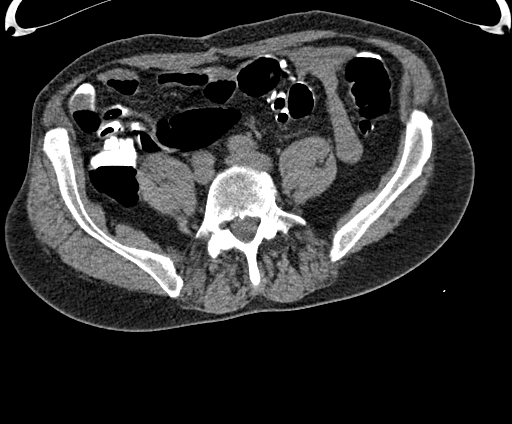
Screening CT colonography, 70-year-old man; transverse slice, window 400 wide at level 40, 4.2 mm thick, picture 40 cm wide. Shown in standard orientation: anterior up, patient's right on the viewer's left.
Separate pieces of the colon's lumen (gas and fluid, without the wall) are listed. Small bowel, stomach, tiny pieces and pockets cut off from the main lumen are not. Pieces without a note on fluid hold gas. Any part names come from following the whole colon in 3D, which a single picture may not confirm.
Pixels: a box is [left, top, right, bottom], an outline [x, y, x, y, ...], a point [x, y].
Position: prone (face down), as the fluid layers on the front side.
Level: about 4 cm below the top of the iliac crests. The open lumen of the colon shows in 4 places.
1. Cecum, on the patient's right: [92, 138, 137, 203]; 2.9 cm wide; 45% of it is fluid, contrast-tagged, about 780 HU, up to 25 mm deep, fluid at [95, 138, 134, 169].
2. Sigmoid colon, near the midline: outline [260, 59, 271, 61, 267, 70, 265, 83, 267, 86, 274, 83, 261, 93, 252, 93, 240, 86, 238, 76, 242, 70]; 2.0 cm wide.
3. Sigmoid colon, on the patient's left: [290, 84, 312, 116]; 1.7 cm wide.
4. Sigmoid colon, on the patient's left: [348, 53, 388, 114]; 2.4 cm wide; 5% of it is fluid, contrast-tagged, about 650 HU, up to 6 mm deep, fluid at [358, 53, 378, 60].
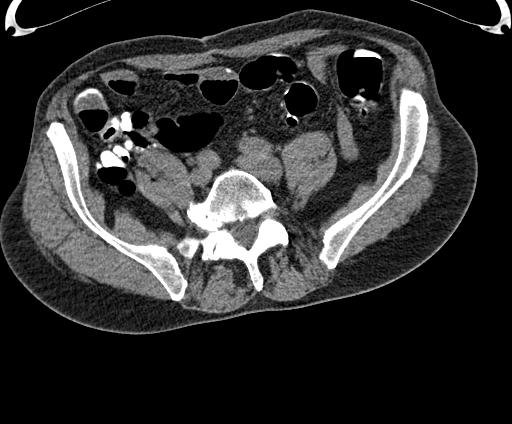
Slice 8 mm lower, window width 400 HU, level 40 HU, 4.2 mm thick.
The open lumen of the colon shows in 6 places.
1. Cecum, on the patient's right: [98, 146, 123, 179]; 1.7 cm wide; fluid fills about 70%, tagged bright, near 800 HU, up to 20 mm deep, fluid at [98, 146, 123, 170].
2. Cecum, on the patient's right: [122, 183, 132, 192]; 0.7 cm wide.
3. Sigmoid colon, near the midline: [240, 57, 276, 87]; 2.0 cm wide.
4. Sigmoid colon, on the patient's left: [277, 55, 291, 69]; 0.7 cm wide.
5. Sigmoid colon, on the patient's left: [286, 84, 315, 114]; 2.1 cm wide.
6. Sigmoid colon, on the patient's left: [339, 51, 380, 95]; 2.3 cm wide; 10% of it is fluid, tagged bright, near 920 HU, up to 6 mm deep, fluid at [355, 51, 378, 58].
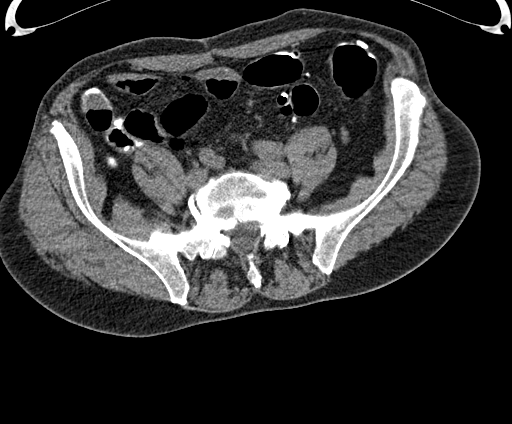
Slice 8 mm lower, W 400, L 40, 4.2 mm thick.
4 separate pieces of colon lumen.
1. Sigmoid colon, on the patient's right: [163, 97, 204, 130]; 2.1 cm wide.
2. Sigmoid colon, near the midline: [245, 52, 300, 84]; 2.2 cm wide.
3. Sigmoid colon, on the patient's left: [294, 86, 317, 114]; 1.6 cm wide.
4. Sigmoid colon, on the patient's left: [334, 42, 374, 95]; 2.8 cm wide; under 5% fluid, tagged bright, near 760 HU, up to 5 mm deep, fluid at [355, 42, 364, 48].